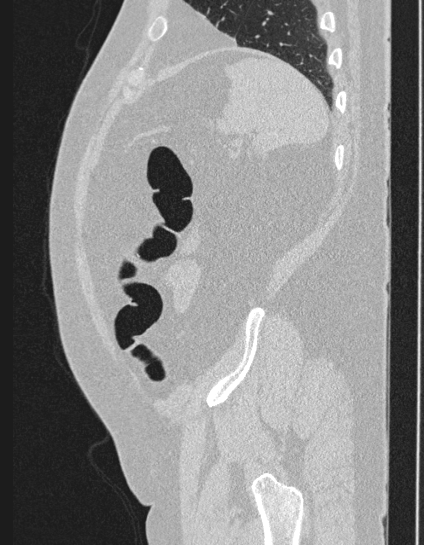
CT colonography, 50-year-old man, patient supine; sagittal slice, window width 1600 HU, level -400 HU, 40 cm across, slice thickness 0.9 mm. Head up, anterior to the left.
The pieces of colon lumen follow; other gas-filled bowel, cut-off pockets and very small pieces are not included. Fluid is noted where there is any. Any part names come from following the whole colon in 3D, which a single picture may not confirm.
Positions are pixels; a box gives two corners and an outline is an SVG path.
The plane lies 12 cm left of the midline. Colon lumen: 5 pieces.
1. Sigmoid-descending junction: outline M134 283L154 288L161 301V309L157 319L143 332L133 334L130 337L133 342L123 349L117 339L115 321L119 311L126 305L133 307L138 305L132 301V297L125 290V287Z; 2.6 cm wide.
2. Descending colon: x1=120 y1=263 x2=134 y2=277; 1.1 cm wide.
3. Sigmoid colon near the descending colon: outline M138 345H143L149 351L150 356L152 358H156L155 359L160 363L163 370V377L161 379H152L146 370L150 363L144 359H141L140 356L133 355V350Z; 1.4 cm wide.
4. Descending colon: outline M158 226L174 235V249L168 255L160 256L151 260L145 259L139 254V248L146 240L152 239L154 237L153 233Z; 2.2 cm wide.
5. Descending colon: x1=147 y1=147 x2=192 y2=231; 3.2 cm wide.